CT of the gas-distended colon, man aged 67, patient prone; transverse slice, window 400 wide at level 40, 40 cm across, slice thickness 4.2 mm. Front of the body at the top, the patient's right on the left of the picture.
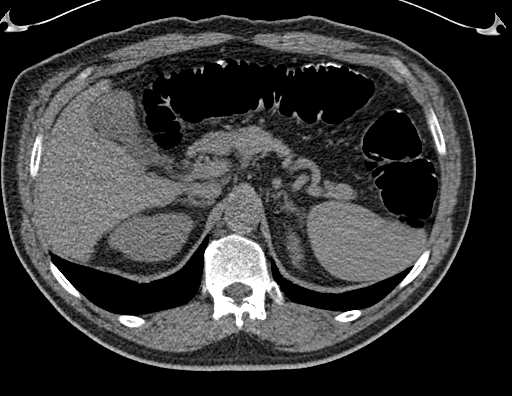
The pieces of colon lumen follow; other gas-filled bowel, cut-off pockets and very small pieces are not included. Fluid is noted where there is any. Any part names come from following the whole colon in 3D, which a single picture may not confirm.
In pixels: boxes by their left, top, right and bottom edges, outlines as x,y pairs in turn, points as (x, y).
Level: about 16 cm above the iliac crests. 5 separate pieces of colon lumen.
Right colic (hepatic) flexure, on the patient's right, at outline (148,93,156,93,158,95,158,99,161,101,155,100,153,102,153,105,157,108,167,109,173,116,173,118,170,118,168,121,171,123,176,123,178,126,177,129,156,130,151,127,148,121,150,113,147,110,147,106,149,105,146,103,146,100,149,99,147,97): 1.6 cm wide. Transverse colon, across the midline, at outline (228,60,238,67,242,62,259,69,281,66,285,78,290,72,294,78,297,70,303,75,312,68,317,75,321,69,326,74,331,67,345,68,372,90,349,115,331,122,321,107,311,121,295,108,282,112,283,93,277,98,274,87,268,106,261,93,255,107,192,121,174,108,168,92,154,89,173,76,196,77,198,71,201,76,210,64,224,70): 3.6 cm wide, gas-filled; some tagged residue lies along the wall. Right colic (hepatic) flexure, on the patient's right, at (l=157, t=134, r=178, b=143): 0.7 cm wide. Left colic (splenic) flexure, on the patient's left, at (l=364, t=116, r=419, b=157): 3.0 cm wide. Descending colon running into the left colic (splenic) flexure, on the patient's left, at (l=377, t=160, r=436, b=216): 3.6 cm wide.